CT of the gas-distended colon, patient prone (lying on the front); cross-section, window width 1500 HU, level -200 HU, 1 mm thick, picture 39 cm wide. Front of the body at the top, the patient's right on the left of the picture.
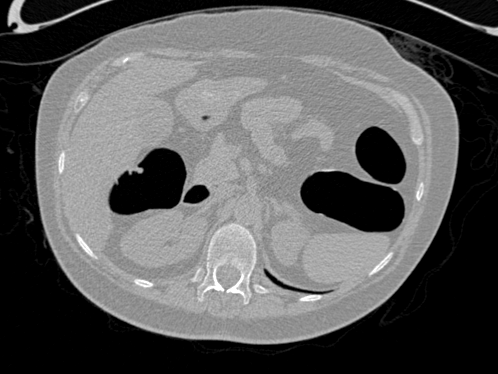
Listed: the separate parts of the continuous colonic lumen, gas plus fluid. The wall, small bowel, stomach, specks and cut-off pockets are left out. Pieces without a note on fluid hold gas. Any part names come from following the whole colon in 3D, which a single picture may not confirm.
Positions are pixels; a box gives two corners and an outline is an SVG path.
Level: about 14 cm above the iliac crests. Colon lumen: 3 pieces.
Hepatic flexure, on the patient's right, at x1=110 y1=149 x2=185 y2=213: 3.4 cm wide. Descending colon, on the patient's left, at x1=301 y1=172 x2=403 y2=231: 3.7 cm wide. Transverse colon, on the patient's left, at x1=356 y1=127 x2=405 y2=183: 3.2 cm wide.